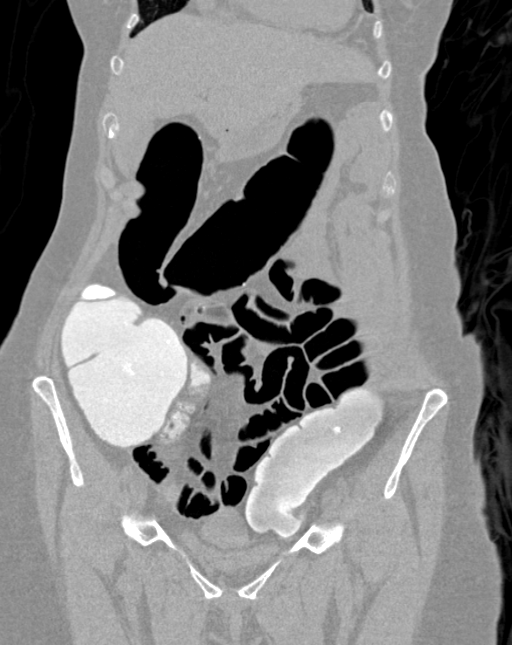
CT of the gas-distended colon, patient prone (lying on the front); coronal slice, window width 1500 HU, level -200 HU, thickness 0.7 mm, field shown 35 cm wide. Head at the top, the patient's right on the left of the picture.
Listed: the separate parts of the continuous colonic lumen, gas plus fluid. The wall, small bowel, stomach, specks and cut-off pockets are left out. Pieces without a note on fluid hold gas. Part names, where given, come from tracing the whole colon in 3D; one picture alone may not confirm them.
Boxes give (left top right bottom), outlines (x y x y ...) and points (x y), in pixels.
5 separate pieces of colon lumen.
Cecum, on the patient's right, at (61 297 186 438): 6.1 cm wide, filled with fluid, contrast-tagged, about 430 HU. Cecum, on the patient's right, at (81 284 116 299): 1.0 cm wide, fluid-filled, almost no gas, contrast-tagged, about 1010 HU. Transverse colon, on the patient's right, at outline (172 123 188 126 195 133 201 147 201 164 194 202 185 224 155 269 159 285 163 289 169 286 174 294 154 305 129 287 120 266 119 241 128 222 142 212 138 201 146 187 137 179 137 172 149 143 158 131): 4.0 cm wide. Transverse colon, across the midline, at outline (319 119 331 132 331 155 303 217 277 250 240 285 204 294 169 283 165 269 183 243 221 206 230 200 237 203 244 199 245 186 261 167 283 156 298 162 288 151 291 136 297 128): 4.8 cm wide. Sigmoid colon near the descending colon, on the patient's left, at outline (353 391 369 392 382 403 383 416 372 437 324 474 300 500 281 503 283 509 301 521 296 532 252 528 247 507 255 494 262 462 270 456 277 439 308 414 334 409 345 394): 4.0 cm wide, fluid-filled, almost no gas, tagged bright, near 280 HU.